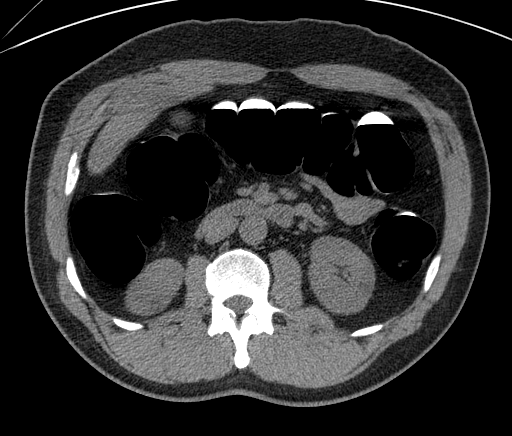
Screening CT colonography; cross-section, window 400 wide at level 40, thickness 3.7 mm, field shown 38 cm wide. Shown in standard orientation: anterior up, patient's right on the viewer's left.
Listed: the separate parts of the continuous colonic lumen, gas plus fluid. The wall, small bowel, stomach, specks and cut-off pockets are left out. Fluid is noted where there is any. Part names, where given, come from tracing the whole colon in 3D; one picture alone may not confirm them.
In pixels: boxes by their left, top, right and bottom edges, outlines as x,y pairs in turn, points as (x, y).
The fluid lies against the anterior wall of the bowel, so the patient is prone (face down).
Height: about 9 cm above the top of the iliac crests. 6 separate pieces of colon lumen.
Ascending colon, on the patient's right, at (l=72, t=196, r=159, b=282): 4.3 cm wide. Transverse colon, on the patient's right, at (l=127, t=138, r=207, b=218): 4.2 cm wide. Transverse colon, on the patient's right, at outline (188,136,196,136,203,139,213,151,217,163,217,168,213,179,209,181,208,180,197,161,183,143,182,139): 1.5 cm wide. Transverse colon, on the patient's left, at outline (247,100,263,100,274,107,289,103,309,105,318,112,320,127,327,116,344,118,350,130,341,152,344,154,351,147,352,161,361,155,360,121,369,113,380,113,390,120,409,151,412,171,399,187,383,190,362,161,368,190,359,191,353,181,352,192,345,193,328,179,336,163,333,159,318,172,305,168,303,154,288,171,261,170,253,163,251,153,247,161,237,159,211,134,208,126,214,106,222,102,239,105): 4.5 cm wide, 10% of it is fluid, tagged (590 HU), up to 10 mm deep, fluid at (l=213, t=100, r=312, b=113) and (l=359, t=113, r=391, b=126). Descending colon, on the patient's left, at (l=373, t=212, r=433, b=263): 3.0 cm wide, a little fluid, tagged (490 HU), up to 4 mm deep, fluid at (l=402, t=212, r=414, b=217). Descending colon, on the patient's left, at (l=395, t=265, r=416, b=276): 0.6 cm wide.